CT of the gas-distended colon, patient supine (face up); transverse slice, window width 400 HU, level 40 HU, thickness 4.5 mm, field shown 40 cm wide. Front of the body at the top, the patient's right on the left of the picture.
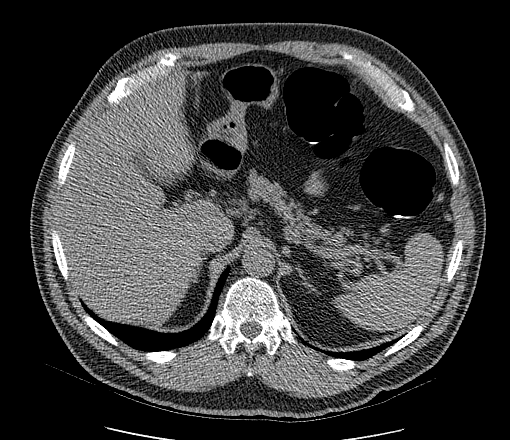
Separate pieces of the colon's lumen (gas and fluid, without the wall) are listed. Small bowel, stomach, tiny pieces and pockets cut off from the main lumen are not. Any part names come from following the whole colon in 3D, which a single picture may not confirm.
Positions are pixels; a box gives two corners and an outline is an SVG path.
The slice lies about 17 cm above the top of the iliac crests. Colon lumen: 2 pieces.
1. Transverse colon near the left colic (splenic) flexure, on the patient's left: x1=284 y1=69 x2=361 y2=156; 3.6 cm wide; filled with gas.
2. Descending colon near the left colic (splenic) flexure, on the patient's left: x1=361 y1=148 x2=434 y2=217; 4.6 cm wide; filled with gas.
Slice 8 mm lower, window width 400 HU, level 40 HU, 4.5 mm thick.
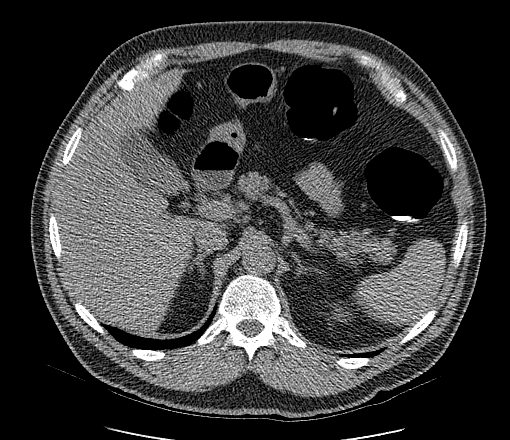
3 separate pieces of colon lumen.
1. Right colic (hepatic) flexure, on the patient's right: x1=173 y1=97 x2=186 y2=114; 0.9 cm wide; gas-filled, no fluid.
2. Transverse colon near the left colic (splenic) flexure, on the patient's left: x1=286 y1=70 x2=353 y2=137; 3.0 cm wide; gas-filled, no fluid.
3. Descending colon near the left colic (splenic) flexure, on the patient's left: x1=368 y1=149 x2=439 y2=220; 4.5 cm wide; fluid fills about 5%, tagged bright, near 560 HU, up to 6 mm deep, fluid at x1=392 y1=213 x2=416 y2=220.
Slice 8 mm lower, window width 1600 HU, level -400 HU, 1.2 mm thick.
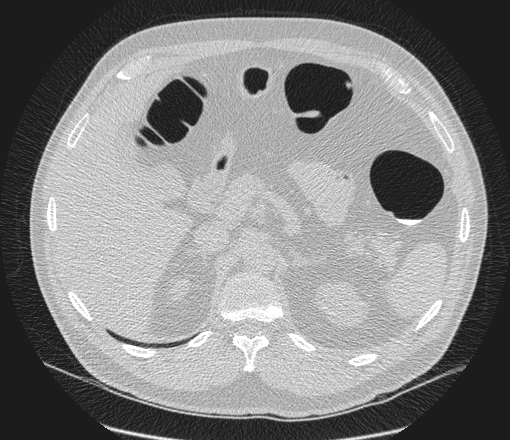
Colon lumen: 5 pieces.
1. Right colic (hepatic) flexure, on the patient's right: x1=141 y1=127 x2=162 y2=144; 0.7 cm wide; no fluid.
2. Right colic (hepatic) flexure, on the patient's right: outline M176 80L189 88L202 104L194 124L183 119L179 120L187 131L179 140L171 142L153 127L147 116L155 100L161 102L158 94Z; 2.7 cm wide; gas only.
3. Transverse colon running into the right colic (hepatic) flexure, on the patient's right: x1=185 y1=77 x2=205 y2=95; 0.5 cm wide; gas only.
4. Transverse colon, on the patient's left: x1=285 y1=64 x2=351 y2=132; 3.5 cm wide; gas-filled, no fluid.
5. Descending colon near the left colic (splenic) flexure, on the patient's left: x1=370 y1=151 x2=443 y2=224; 4.6 cm wide; a little fluid, tagged (990 HU), up to 6 mm deep, fluid at x1=398 y1=217 x2=420 y2=224.